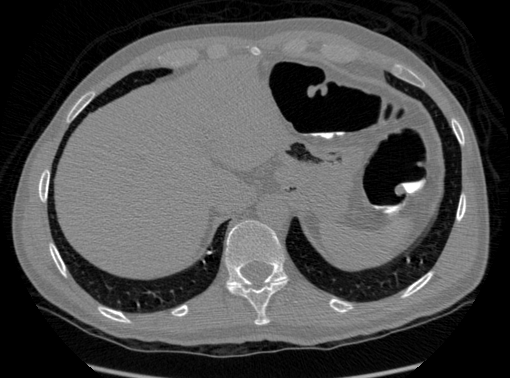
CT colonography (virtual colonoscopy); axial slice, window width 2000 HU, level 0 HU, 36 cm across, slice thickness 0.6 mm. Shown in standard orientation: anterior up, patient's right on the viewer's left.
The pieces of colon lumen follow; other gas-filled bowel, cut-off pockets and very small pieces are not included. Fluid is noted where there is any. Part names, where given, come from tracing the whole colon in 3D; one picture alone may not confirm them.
Pixels: a box is [left, top, right, bottom], an outline [x, y, x, y, ...], a point [x, y].
Position: supine (face up), as the fluid layers on the posterior side.
Height: about 17 cm above the iliac crests. The open lumen of the colon shows in 2 places.
Transverse colon, on the patient's left, at outline [283, 62, 316, 67, 323, 72, 321, 82, 306, 87, 309, 98, 318, 90, 325, 96, 330, 82, 379, 97, 375, 122, 351, 131, 298, 131, 282, 113, 270, 86, 275, 65]: 3.1 cm wide, gas, with bright residue at its wall. Splenic flexure, on the patient's left, at [363, 129, 424, 213]: 2.9 cm wide, 15% of it is fluid, tagged bright, near 1130 HU, up to 12 mm deep, fluid at [401, 177, 423, 193] and [372, 201, 403, 213].